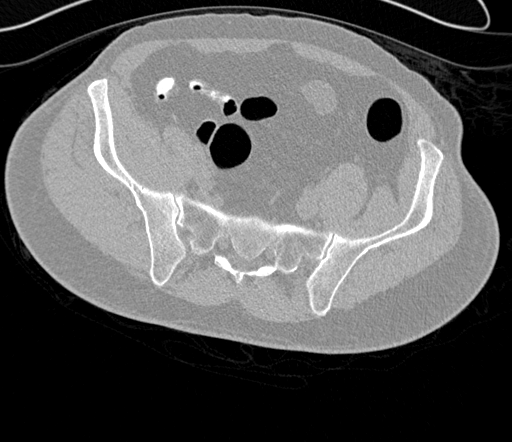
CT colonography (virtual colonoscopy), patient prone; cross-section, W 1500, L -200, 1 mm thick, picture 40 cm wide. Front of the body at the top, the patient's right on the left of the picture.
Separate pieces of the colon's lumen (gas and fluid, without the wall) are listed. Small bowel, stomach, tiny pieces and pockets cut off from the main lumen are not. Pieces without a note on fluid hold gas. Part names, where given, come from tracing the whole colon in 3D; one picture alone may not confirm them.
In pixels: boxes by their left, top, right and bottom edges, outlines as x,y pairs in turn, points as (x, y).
Height: about 5 cm below the top of the iliac crests. The open lumen of the colon shows in 3 places.
| Part | Side | Place | Width |
| --- | --- | --- | --- |
| sigmoid colon | on the patient's right | (l=210, t=124, r=250, b=167) | 3.0 cm |
| sigmoid colon | near the midline | (l=241, t=97, r=276, b=119) | 1.7 cm |
| sigmoid colon | on the patient's left | (l=367, t=99, r=401, b=140) | 2.6 cm |